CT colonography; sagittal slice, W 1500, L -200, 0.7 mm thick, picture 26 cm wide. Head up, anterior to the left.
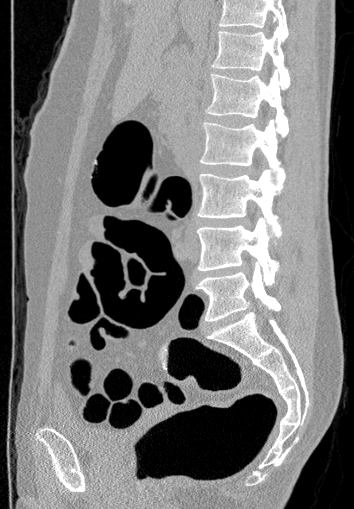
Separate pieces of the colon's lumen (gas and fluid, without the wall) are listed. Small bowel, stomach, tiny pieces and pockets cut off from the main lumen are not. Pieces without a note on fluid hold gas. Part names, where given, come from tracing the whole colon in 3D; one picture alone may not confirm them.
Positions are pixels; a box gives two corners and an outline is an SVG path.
The fluid lies against the front wall of the bowel, so the patient is prone (face down).
The plane lies 1 cm right of the midline. 4 separate pieces of colon lumen.
1. Transverse colon: x1=92 y1=121 x2=152 y2=206; 3.5 cm wide.
2. Rectum near the sigmoid colon: x1=135 y1=394 x2=276 y2=479; 5.2 cm wide.
3. Transverse colon: x1=144 y1=177 x2=155 y2=197; 0.5 cm wide.
4. Sigmoid colon: outline M178 338L194 339L207 349L224 355L237 364L240 379L236 385L212 390L200 386L192 374L178 379L166 373L160 358L162 348L166 343Z; 2.7 cm wide; about 10% fluid, contrast-tagged, about 200 HU, up to 8 mm deep, fluid at x1=160 y1=343 x2=170 y2=373.